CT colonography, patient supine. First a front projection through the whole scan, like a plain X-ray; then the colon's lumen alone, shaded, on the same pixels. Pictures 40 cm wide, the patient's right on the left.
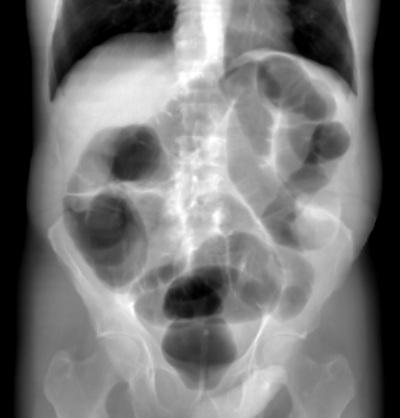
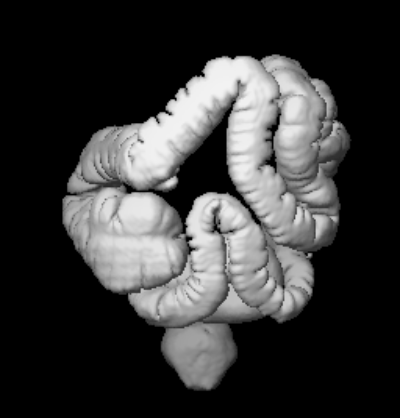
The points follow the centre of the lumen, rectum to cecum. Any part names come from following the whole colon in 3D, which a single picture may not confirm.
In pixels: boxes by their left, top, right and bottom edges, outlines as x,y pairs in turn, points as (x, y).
Rectum: (206, 385), (215, 351), (199, 322), (195, 305).
Rectosigmoid region: (195, 305), (193, 288), (218, 293).
Sigmoid colon: (218, 293), (249, 300), (266, 271), (240, 248), (206, 266), (180, 280), (148, 291), (159, 308), (187, 303), (211, 278), (206, 241), (209, 206), (240, 223), (246, 262), (260, 292), (288, 305), (301, 281), (299, 267).
Sigmoid-descending junction: (299, 267), (288, 247), (281, 222), (293, 204).
Descending colon: (293, 204), (312, 173), (331, 146), (331, 143), (310, 143), (316, 108), (307, 97), (279, 94).
Splenic flexure: (279, 94), (276, 78), (289, 90), (300, 100).
Transverse colon: (300, 100), (295, 137), (297, 165), (302, 184), (329, 211), (306, 230), (295, 232), (272, 209), (250, 178), (248, 140), (255, 100), (234, 74), (207, 102), (182, 131), (161, 162), (140, 167), (133, 157).
Right colic (hepatic) flexure: (133, 157), (115, 158), (99, 172).
Ascending colon: (99, 172), (92, 207), (104, 233), (108, 237).
Cecum-ascending junction: (108, 237), (114, 239).
Cecum: (114, 239), (145, 245), (153, 251).
Length along the centre, lowest rectum to cecum: 220 cm. It holds 3,270 mL of gas and 120 mL of fluid. The largest share of the fluid, 50 mL, is in the ascending colon. The lumen is widest in the cecum (5.3 cm). Above the iliac crests, the splenic flexure rises 13 cm and the hepatic flexure 4 cm. The transverse colon reaches down to 3 cm below the iliac crests.